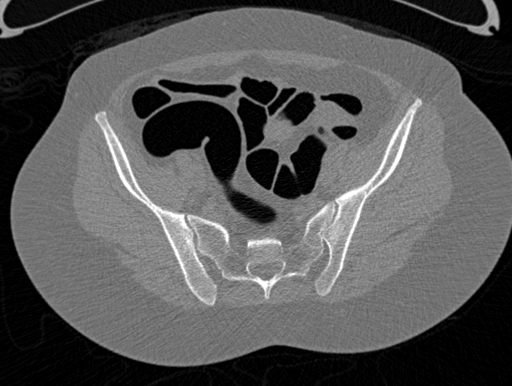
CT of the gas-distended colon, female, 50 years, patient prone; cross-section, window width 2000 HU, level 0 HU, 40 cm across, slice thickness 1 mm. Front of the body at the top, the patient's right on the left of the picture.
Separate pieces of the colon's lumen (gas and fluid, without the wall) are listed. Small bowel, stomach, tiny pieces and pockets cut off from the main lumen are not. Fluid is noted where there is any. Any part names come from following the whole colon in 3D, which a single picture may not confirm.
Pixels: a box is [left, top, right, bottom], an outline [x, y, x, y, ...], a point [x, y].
Height: about 6 cm below the iliac crests. Colon lumen: 2 pieces.
1. Sigmoid colon, on the patient's right: outline [192, 101, 211, 102, 223, 107, 232, 115, 237, 124, 240, 138, 239, 156, 231, 175, 228, 179, 223, 180, 226, 181, 221, 180, 215, 175, 208, 160, 205, 146, 210, 140, 210, 137, 207, 135, 200, 141, 199, 146, 192, 148, 176, 148, 168, 154, 160, 156, 150, 152, 144, 144, 143, 130, 146, 123, 153, 116, 172, 105]; 3.5 cm wide.
2. Upper rectum or lowest sigmoid colon, near the midline: outline [236, 193, 244, 195, 246, 199, 250, 198, 257, 204, 257, 206, 262, 206, 270, 209, 274, 214, 273, 217, 265, 222, 257, 220, 259, 219, 257, 217, 250, 217, 254, 215, 244, 212, 244, 209, 238, 209, 234, 205, 234, 202, 231, 200, 231, 196]; 1.1 cm wide.